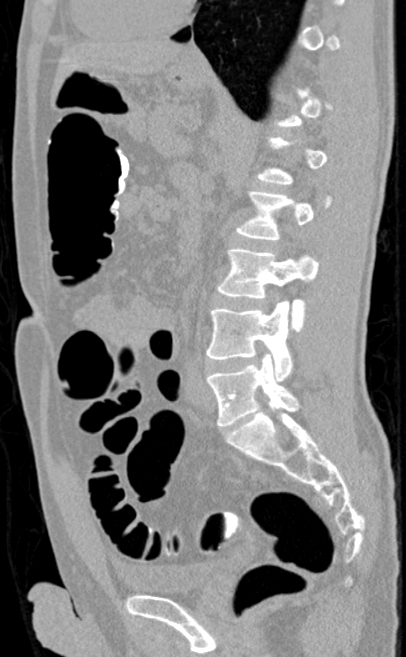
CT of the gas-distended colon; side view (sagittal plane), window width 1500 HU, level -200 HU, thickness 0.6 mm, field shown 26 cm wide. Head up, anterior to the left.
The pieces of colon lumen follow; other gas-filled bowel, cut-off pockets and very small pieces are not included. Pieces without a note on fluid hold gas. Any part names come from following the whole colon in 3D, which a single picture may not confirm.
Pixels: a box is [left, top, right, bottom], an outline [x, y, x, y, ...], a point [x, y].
Position: supine (face up), as the fluid layers on the back side.
The plane lies 2 cm left of the midline. The open lumen of the colon shows in 9 places.
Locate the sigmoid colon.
Outline [113, 475, 118, 481, 112, 486, 116, 490, 121, 488, 124, 495, 111, 510, 118, 511, 128, 505, 135, 512, 135, 516, 125, 526, 121, 535, 123, 537, 128, 535, 140, 522, 146, 527, 147, 536, 139, 557, 125, 554, 119, 549, 117, 543, 113, 542, 105, 531, 101, 518, 92, 505, 89, 480], 1.7 cm wide; [93, 456, 111, 471], 0.9 cm wide; outline [162, 411, 171, 411, 180, 418, 182, 442, 173, 461, 169, 463, 169, 475, 161, 488, 163, 494, 141, 501, 141, 496, 129, 480, 128, 456, 142, 439, 143, 432, 151, 429, 152, 418], 2.7 cm wide; [146, 532, 159, 559], 0.6 cm wide; outline [218, 513, 220, 513, 221, 516, 226, 513, 227, 515, 233, 515, 236, 517, 236, 532, 230, 539, 224, 539, 224, 532, 221, 531, 219, 536, 220, 540, 217, 543, 216, 549, 214, 549, 212, 545, 210, 545, 207, 549, 204, 549, 201, 542, 204, 528, 209, 518, 217, 515], 1.4 cm wide, fluid fills about 35%, tagged (750 HU), up to 10 mm deep, fluid at [222, 515, 237, 539].
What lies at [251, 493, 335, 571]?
Rectum near the sigmoid colon, 3.2 cm wide, almost all gas.
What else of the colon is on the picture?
Transverse colon near the right colic (hepatic) flexure, [48, 114, 128, 284], 4.8 cm wide, about 5% fluid, contrast-tagged, about 920 HU, fluid at [109, 150, 128, 218].
Transverse colon, [58, 331, 112, 397], 3.2 cm wide.
Rectum, outline [262, 566, 274, 566, 292, 572, 304, 581, 304, 586, 297, 591, 278, 592, 264, 597, 255, 604, 244, 607, 240, 614, 238, 612, 237, 614, 234, 601, 240, 581, 246, 573], 2.0 cm wide.